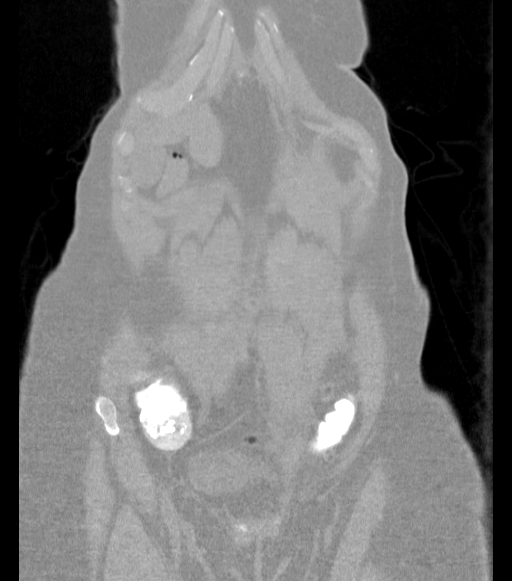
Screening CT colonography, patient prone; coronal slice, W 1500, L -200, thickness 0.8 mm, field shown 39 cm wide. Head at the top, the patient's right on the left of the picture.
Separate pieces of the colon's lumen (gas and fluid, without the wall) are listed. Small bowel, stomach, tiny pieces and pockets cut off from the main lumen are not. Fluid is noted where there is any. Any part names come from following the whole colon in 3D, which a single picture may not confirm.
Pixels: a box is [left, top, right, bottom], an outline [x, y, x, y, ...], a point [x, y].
2 separate pieces of colon lumen.
Cecum, on the patient's right, at [136, 380, 192, 448]: 3.7 cm wide, filled with fluid, tagged (860 HU). Sigmoid colon near the descending colon, on the patient's left, at outline [351, 397, 354, 412, 347, 430, 341, 434, 337, 443, 321, 450, 315, 449, 314, 444, 317, 440, 320, 423, 325, 420, 328, 414, 335, 410, 336, 402]: 1.8 cm wide, fluid-filled, almost no gas, contrast-tagged, about 1540 HU.